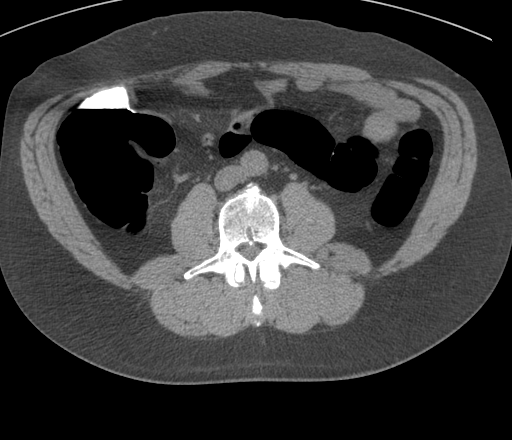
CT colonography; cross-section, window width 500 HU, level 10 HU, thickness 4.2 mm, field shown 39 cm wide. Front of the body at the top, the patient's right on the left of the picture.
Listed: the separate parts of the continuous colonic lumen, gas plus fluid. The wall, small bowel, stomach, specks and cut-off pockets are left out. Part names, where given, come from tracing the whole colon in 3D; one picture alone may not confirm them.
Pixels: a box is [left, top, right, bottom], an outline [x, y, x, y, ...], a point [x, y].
Patient prone (lying on the front): fluid settles along the front wall.
Level: about 3 cm above the top of the iliac crests. 6 separate pieces of colon lumen.
1. Loop of colon, on the patient's right: outline [114, 87, 124, 88, 130, 114, 160, 120, 173, 136, 171, 149, 162, 155, 149, 152, 131, 137, 126, 140, 134, 155, 149, 165, 151, 181, 148, 189, 138, 192, 145, 198, 143, 209, 118, 226, 94, 213, 83, 199, 58, 138, 63, 124, 86, 99]; 5.0 cm wide; fluid fills about 10%, tagged (650 HU), up to 20 mm deep, fluid at [78, 87, 132, 112].
2. Loop of colon, on the patient's left: outline [267, 112, 306, 117, 324, 129, 332, 146, 323, 173, 319, 174, 307, 165, 300, 164, 286, 151, 254, 136, 252, 128, 255, 120]; 3.2 cm wide; no fluid.
3. Loop of colon, on the patient's left: [327, 138, 375, 190]; 2.7 cm wide; gas-filled, no fluid.
4. Loop of colon, on the patient's left: outline [392, 176, 414, 187, 416, 191, 402, 216, 394, 223, 386, 224, 376, 219, 374, 207, 387, 181]; 2.3 cm wide; no fluid.
5. Loop of colon, on the patient's left: [395, 160, 426, 183]; 1.4 cm wide; gas only.
6. Loop of colon, on the patient's left: [401, 131, 430, 159]; 1.7 cm wide; filled with gas.
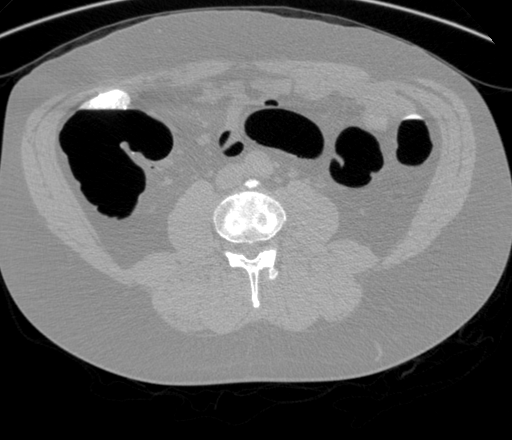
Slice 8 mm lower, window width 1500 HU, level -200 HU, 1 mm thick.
4 separate pieces of colon lumen.
1. Loop of colon, on the patient's right: outline [112, 88, 126, 93, 129, 111, 141, 112, 161, 123, 171, 137, 170, 149, 157, 159, 131, 149, 126, 140, 118, 143, 144, 177, 143, 189, 131, 210, 122, 217, 100, 211, 88, 199, 60, 141, 65, 124, 79, 108]; 4.3 cm wide; fluid fills about 10%, contrast-tagged, about 780 HU, up to 18 mm deep, fluid at [79, 88, 130, 111].
2. Loop of colon, on the patient's left: [246, 109, 322, 157]; 2.9 cm wide; no fluid.
3. Loop of colon, on the patient's left: [330, 127, 382, 186]; 2.7 cm wide; gas-filled, no fluid.
4. Loop of colon, on the patient's left: [397, 114, 431, 164]; 2.4 cm wide; about 10% fluid, tagged (330 HU), up to 5 mm deep, fluid at [402, 114, 421, 120].
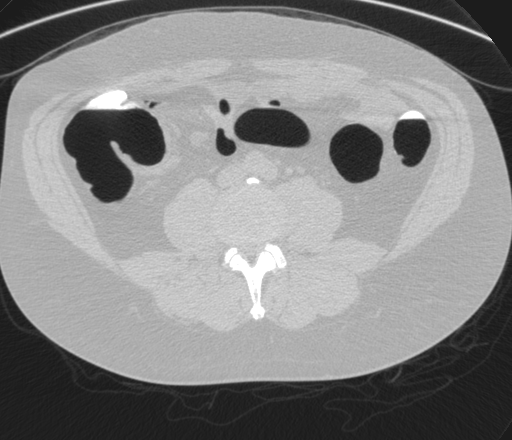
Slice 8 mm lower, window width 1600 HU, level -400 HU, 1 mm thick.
4 separate pieces of colon lumen.
1. Loop of colon, on the patient's right: outline [116, 88, 126, 93, 128, 102, 139, 105, 140, 110, 155, 119, 164, 145, 160, 159, 146, 164, 135, 160, 111, 139, 108, 144, 129, 171, 131, 182, 120, 198, 104, 201, 92, 191, 94, 185, 83, 178, 77, 159, 65, 146, 64, 136, 83, 107]; 3.5 cm wide; about 10% fluid, tagged (900 HU), up to 19 mm deep, fluid at [83, 88, 141, 112].
2. Loop of colon, near the midline: [235, 109, 307, 146]; 2.7 cm wide; gas-filled, no fluid.
3. Loop of colon, on the patient's left: [330, 125, 381, 181]; 3.7 cm wide; filled with gas.
4. Loop of colon, on the patient's left: [394, 112, 429, 165]; 2.6 cm wide; about 15% fluid, tagged (660 HU), up to 8 mm deep, fluid at [400, 112, 425, 121].